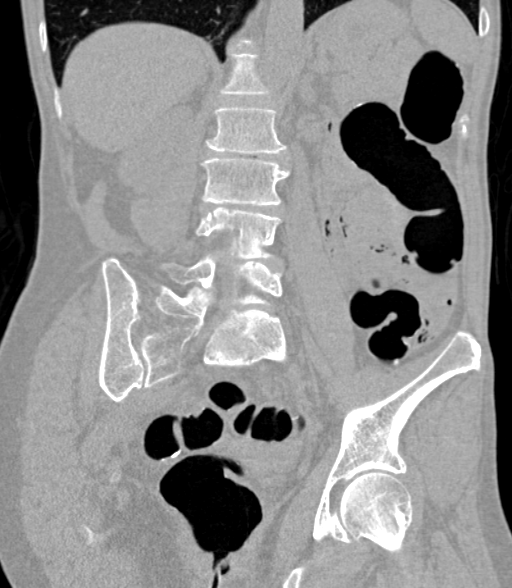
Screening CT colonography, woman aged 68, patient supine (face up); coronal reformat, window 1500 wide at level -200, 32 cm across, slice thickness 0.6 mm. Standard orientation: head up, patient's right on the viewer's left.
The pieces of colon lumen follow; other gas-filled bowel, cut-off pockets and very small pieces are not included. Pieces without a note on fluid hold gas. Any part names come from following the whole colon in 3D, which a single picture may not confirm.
Boxes give (left top right bottom), outlines (x y x y ...) and points (x y), in pixels.
9 separate pieces of colon lumen.
Sigmoid colon, on the patient's right, at (145 415 177 459): 1.8 cm wide, gas-filled; some tagged residue lies along the wall. Rectum at outline (192 456 234 462 239 472 224 463 222 476 252 492 260 507 259 522 241 545 215 561 214 552 203 549 183 512 161 492 161 480 168 471): 4.0 cm wide. Sigmoid colon, on the patient's right, at (182 409 222 449): 1.8 cm wide. Sigmoid colon, near the midline, at (210 382 243 409): 1.5 cm wide. Sigmoid colon, near the midline, at (234 405 254 432): 0.8 cm wide. Sigmoid colon, near the midline, at (252 409 291 440): 1.5 cm wide. Transverse colon, on the patient's left, at outline (370 102 385 105 395 114 404 140 425 147 455 192 462 222 461 255 458 260 451 258 450 267 444 271 422 267 417 262 418 252 409 250 405 244 405 232 415 216 437 216 445 209 407 207 388 186 358 166 344 149 342 123 354 109): 3.6 cm wide. Sigmoid colon near the descending colon, on the patient's left, at outline (387 291 400 291 412 296 417 302 419 318 419 326 411 335 400 337 406 348 403 354 392 359 380 358 374 354 369 341 374 333 394 322 398 314 390 310 379 323 363 327 354 321 351 313 351 301 358 292 380 296): 2.0 cm wide. Descending colon running into the splenic flexure, on the patient's left, at (401 51 462 142): 3.4 cm wide.